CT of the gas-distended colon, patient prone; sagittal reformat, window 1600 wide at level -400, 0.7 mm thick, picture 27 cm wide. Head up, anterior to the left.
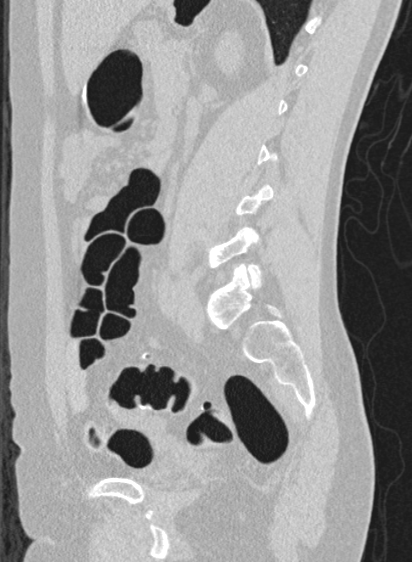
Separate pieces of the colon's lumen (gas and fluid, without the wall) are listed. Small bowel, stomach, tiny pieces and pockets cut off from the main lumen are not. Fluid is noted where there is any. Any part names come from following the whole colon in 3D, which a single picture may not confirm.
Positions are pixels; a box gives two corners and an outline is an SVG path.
The plane lies 2 cm left of the midline. 4 separate pieces of colon lumen.
| Part | Place | Width | Content |
| --- | --- | --- | --- |
| transverse colon | x1=82 y1=50 x2=141 y2=126 | 3.4 cm | under 5% fluid, up to 5 mm deep, fluid at x1=82 y1=94 x2=89 y2=110 |
| sigmoid colon | outline M149 365L153 366L155 372L161 367H167L172 371L171 380L174 383L180 378L187 383L188 392L181 408L175 411L172 409L176 402L174 393L169 395L164 407L158 409L148 402L143 404L138 393L132 398L134 407L131 408L123 407L111 397L113 384L123 370L135 367L145 373Z | 2.1 cm | gas |
| sigmoid colon | outline M207 411L209 412V415L215 418L218 422L222 423L228 429L231 434L230 438L226 439L225 441H214L205 432L201 431L199 433V439L197 443H193L188 439L187 431L191 423Z | 1.2 cm | gas |
| upper rectum or lowest sigmoid colon | outline M235 376L251 382L283 422L287 442L276 459L264 462L257 459L238 434L225 394L226 383Z | 2.9 cm | gas |